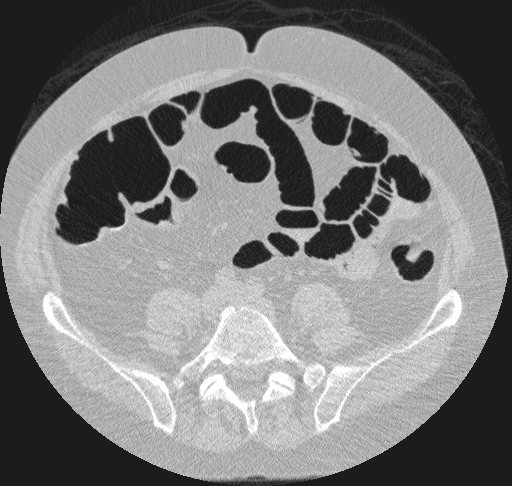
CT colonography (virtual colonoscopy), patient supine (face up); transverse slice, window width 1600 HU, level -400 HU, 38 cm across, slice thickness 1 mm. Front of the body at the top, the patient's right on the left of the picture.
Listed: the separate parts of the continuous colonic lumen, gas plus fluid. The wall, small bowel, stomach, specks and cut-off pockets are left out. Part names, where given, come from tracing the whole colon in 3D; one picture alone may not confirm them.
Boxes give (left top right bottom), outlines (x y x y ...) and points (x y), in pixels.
Level: about 3 cm below the iliac crests. 2 separate pieces of colon lumen.
1. Colon, on the patient's right: outline (135 117 144 119 168 162 164 185 146 201 130 202 118 191 116 197 124 209 123 222 99 227 94 239 69 241 57 233 61 227 56 214 60 205 69 208 65 190 72 166 80 158 79 152 104 131 111 143 113 126); 4.5 cm wide; gas only.
2. Colon, on the patient's left: outline (399 246 408 247 405 252 404 259 413 264 416 263 424 251 428 251 429 254 430 252 432 254 432 263 430 268 419 278 405 278 400 273 400 268 395 263 391 255 393 250); 1.2 cm wide; gas only.